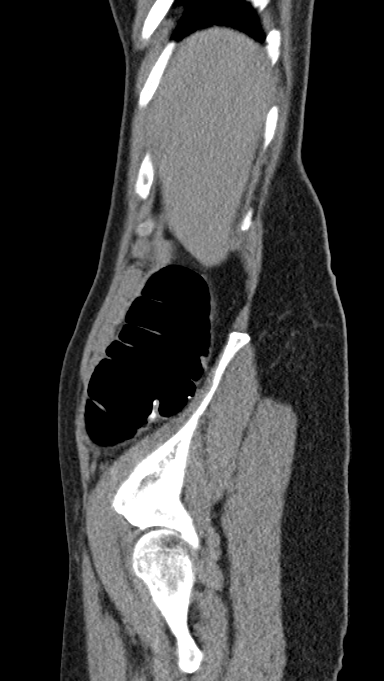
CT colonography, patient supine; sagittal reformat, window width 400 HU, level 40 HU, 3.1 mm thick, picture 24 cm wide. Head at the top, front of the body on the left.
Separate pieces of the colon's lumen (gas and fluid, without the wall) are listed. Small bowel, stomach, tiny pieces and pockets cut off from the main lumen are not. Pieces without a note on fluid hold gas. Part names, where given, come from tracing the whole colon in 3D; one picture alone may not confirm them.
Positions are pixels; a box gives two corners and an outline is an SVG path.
The plane lies 11 cm right of the midline. One piece of colon lumen.
Loop of colon at outline M167 267L193 272L205 285L207 341L197 355L199 374L197 378L188 377L193 389L178 409L161 413V400L155 396L144 421L130 435L110 443L99 441L89 428L88 402L107 418L113 416L102 401L90 395L92 377L103 361H115L107 353L114 342L139 349L121 338L126 326L163 339L168 336L156 328L128 321L138 298L158 305L169 303L144 293L153 276Z: 3.6 cm wide.